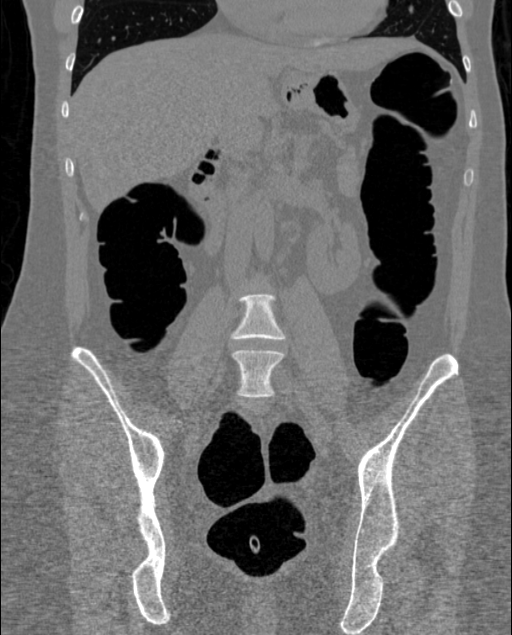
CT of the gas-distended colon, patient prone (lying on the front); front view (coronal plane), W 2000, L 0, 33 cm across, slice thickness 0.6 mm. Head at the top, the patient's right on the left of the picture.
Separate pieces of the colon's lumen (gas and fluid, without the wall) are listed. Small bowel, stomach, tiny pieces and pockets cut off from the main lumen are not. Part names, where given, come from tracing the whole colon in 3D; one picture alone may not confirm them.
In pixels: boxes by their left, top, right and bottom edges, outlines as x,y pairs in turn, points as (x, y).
7 separate pieces of colon lumen.
1. Right colic (hepatic) flexure running into the ascending colon, on the patient's right: outline (142,184,170,187,200,219,203,233,197,243,178,239,176,216,172,218,171,236,164,226,158,232,162,237,155,241,172,245,181,260,185,280,178,286,184,290,185,301,159,341,153,347,137,350,131,344,142,339,122,337,112,325,111,306,123,300,114,299,107,290,107,269,100,262,99,253,100,245,106,243,98,241,97,234,100,217,110,203,123,197,130,203,137,202,128,194); 4.4 cm wide; no fluid.
2. Upper rectum or lowest sigmoid colon, near the midline: (l=198, t=413, r=264, b=506); 4.1 cm wide; filled with gas.
3. Rectum, near the midline: (l=207, t=498, r=305, b=575); 4.4 cm wide; gas only.
4. Sigmoid colon, near the midline: (l=269, t=423, r=314, b=482); 2.7 cm wide; filled with gas.
5. Descending colon near the sigmoid colon, on the patient's left: (l=354, t=307, r=407, b=385); 3.4 cm wide; gas only.
6. Transverse colon near the splenic flexure, on the patient's left: (l=361, t=116, r=436, b=315); 4.2 cm wide; filled with gas.
7. Descending colon running into the splenic flexure, on the patient's left: outline (412,53,427,55,449,76,446,84,431,95,436,97,449,92,455,102,454,120,440,135,372,99,371,86,387,65); 3.5 cm wide; gas-filled, no fluid.